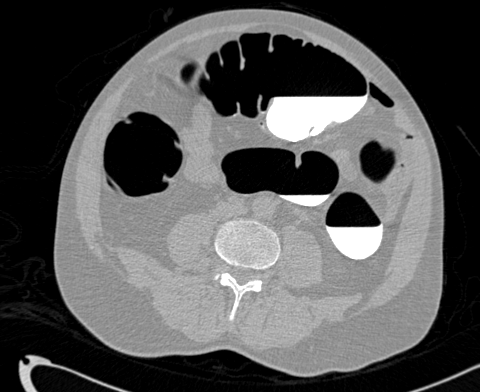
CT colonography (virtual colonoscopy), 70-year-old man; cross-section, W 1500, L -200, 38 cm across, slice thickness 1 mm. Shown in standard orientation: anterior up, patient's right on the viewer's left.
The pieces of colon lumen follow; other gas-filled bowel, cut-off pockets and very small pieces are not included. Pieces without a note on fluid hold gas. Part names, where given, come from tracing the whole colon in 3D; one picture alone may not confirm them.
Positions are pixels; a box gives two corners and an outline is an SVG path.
The fluid lies against the posterior wall of the bowel, so the patient is supine (lying on the back).
The slice lies about 1 cm above the top of the iliac crests. The open lumen of the colon shows in 6 places.
| Part | Side | Place | Width | Content |
| --- | --- | --- | --- | --- |
| loop of colon | on the patient's right | x1=104 y1=112 x2=181 y2=195 | 5.1 cm | gas |
| loop of colon | on the patient's right | x1=182 y1=65 x2=193 y2=79 | 0.7 cm | gas |
| loop of colon | on the patient's left | outline M262 33L269 34V53L274 50V36L284 35L301 40L302 47L310 43L342 58L364 79L366 97L361 107L350 118L332 121L318 133L296 141L274 134L272 96L262 109L263 96L258 94L254 116L243 114L237 100L232 114L218 112L200 87L202 78L210 80L206 67L210 56L216 53L222 67L221 49L234 41L238 68L242 71L246 58L240 37Z | 6.3 cm | about 25% fluid, contrast-tagged, about 960 HU, up to 38 mm deep, fluid at x1=273 y1=94 x2=366 y2=141 |
| loop of colon | on the patient's left | x1=222 y1=148 x2=337 y2=206 | 3.4 cm | fluid fills about 10%, tagged bright, near 1110 HU, up to 10 mm deep, fluid at x1=280 y1=194 x2=327 y2=206 |
| loop of colon | on the patient's left | x1=326 y1=193 x2=381 y2=258 | 3.9 cm | 50% of it is fluid, tagged bright, near 1040 HU, up to 27 mm deep, fluid at x1=327 y1=224 x2=381 y2=258 |
| loop of colon | on the patient's left | x1=360 y1=142 x2=393 y2=180 | 2.2 cm | gas |